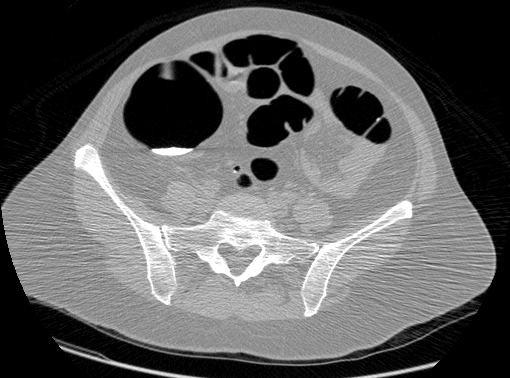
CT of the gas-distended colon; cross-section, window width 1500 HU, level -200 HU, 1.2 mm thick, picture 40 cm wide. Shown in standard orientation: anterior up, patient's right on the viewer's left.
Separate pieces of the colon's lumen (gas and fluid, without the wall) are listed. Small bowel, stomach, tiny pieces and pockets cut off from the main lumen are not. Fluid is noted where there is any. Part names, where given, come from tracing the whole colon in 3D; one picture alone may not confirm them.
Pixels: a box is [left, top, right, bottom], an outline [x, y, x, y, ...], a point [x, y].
Position: supine, as the fluid layers on the posterior side.
Height: about 4 cm below the top of the iliac crests. 5 separate pieces of colon lumen.
Loop of colon, on the patient's right, at [124, 61, 221, 154]: 5.8 cm wide, fluid fills about 5%, tagged (1780 HU), up to 8 mm deep, fluid at [152, 145, 191, 154]. Loop of colon, near the midline, at outline [282, 95, 287, 95, 307, 105, 312, 113, 310, 118, 306, 121, 303, 117, 301, 129, 296, 131, 285, 120, 283, 128, 287, 135, 275, 144, 261, 146, 251, 143, 247, 137, 250, 116, 260, 106, 268, 106]: 2.8 cm wide. Loop of colon, near the midline, at [251, 159, 276, 179]: 1.6 cm wide. Loop of colon, on the patient's left, at outline [349, 86, 360, 89, 357, 94, 358, 98, 365, 92, 373, 95, 382, 109, 382, 113, 361, 134, 347, 128, 336, 115, 331, 104, 333, 92, 339, 89, 335, 96, 338, 97]: 2.6 cm wide. Loop of colon, on the patient's left, at outline [382, 119, 385, 119, 387, 121, 390, 129, 388, 137, 381, 142, 372, 141, 370, 138, 366, 137]: 1.4 cm wide.